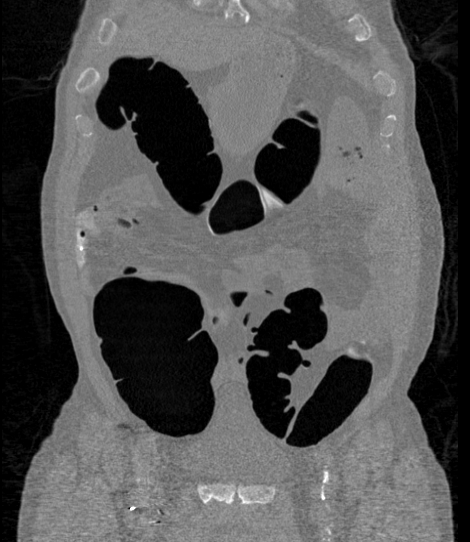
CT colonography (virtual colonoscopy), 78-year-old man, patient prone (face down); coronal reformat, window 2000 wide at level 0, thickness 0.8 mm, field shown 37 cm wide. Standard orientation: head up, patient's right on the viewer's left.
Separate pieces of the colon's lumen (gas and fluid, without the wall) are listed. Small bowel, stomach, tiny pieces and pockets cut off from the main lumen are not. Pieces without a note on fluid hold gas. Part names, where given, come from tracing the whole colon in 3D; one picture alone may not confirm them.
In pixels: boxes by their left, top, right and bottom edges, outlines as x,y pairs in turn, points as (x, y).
The open lumen of the colon shows in 7 places.
1. Colonic loop, on the patient's right: (l=94, t=278, r=217, b=435); 6.8 cm wide.
2. Colonic loop, on the patient's right: outline (130,57,151,58,148,71,162,62,178,72,207,118,212,149,205,154,218,157,221,173,212,196,200,204,198,212,185,209,174,199,157,170,159,162,152,161,139,148,135,136,138,132,132,128,138,116,135,111,129,119,120,105,124,122,117,128,99,117,97,100,109,80,111,66,118,59); 5.5 cm wide.
3. Colonic loop, near the midline: outline (239,181,249,182,281,205,264,209,260,220,242,229,217,233,212,230,209,222,210,211,220,195); 3.4 cm wide; 10% of it is fluid, tagged (470 HU), fluid at (l=257, t=189, r=280, b=212).
4. Colonic loop, on the patient's left: outline (307,288,320,295,318,307,325,317,326,330,310,347,301,347,295,339,286,345,309,364,301,362,290,374,276,374,288,380,290,388,283,397,288,403,282,412,294,409,281,438,262,423,253,408,248,386,247,363,255,355,266,358,270,352,248,347,256,344,254,337,258,332,252,329,258,329,275,310,290,314,286,297); 3.0 cm wide.
5. Colonic loop, on the patient's left: (l=255, t=119, r=319, b=203); 3.6 cm wide.
6. Colonic loop, on the patient's left: outline (352,348,362,349,367,356,364,361,370,364,366,392,340,424,316,443,305,446,287,443,299,412,313,396,333,362,342,356,363,360,349,352); 3.4 cm wide; under 5% fluid, not tagged, about 60 HU, fluid at (l=351, t=351, r=367, b=359).
7. Colonic loop, on the patient's left: (l=300, t=112, r=316, b=122); 0.5 cm wide.